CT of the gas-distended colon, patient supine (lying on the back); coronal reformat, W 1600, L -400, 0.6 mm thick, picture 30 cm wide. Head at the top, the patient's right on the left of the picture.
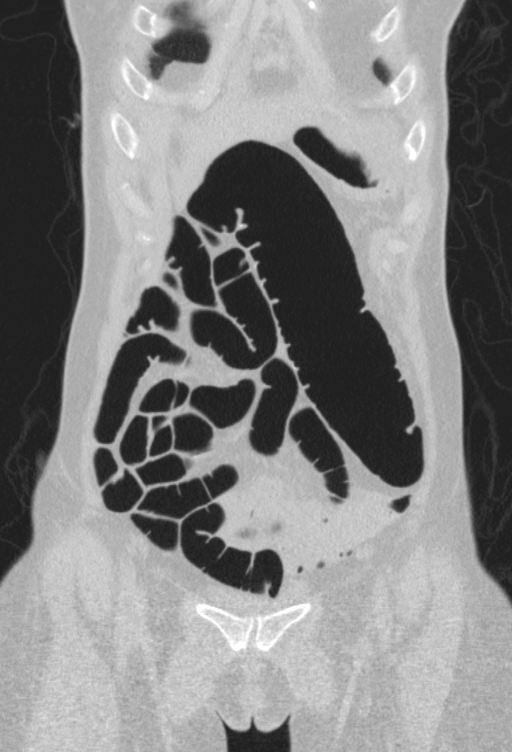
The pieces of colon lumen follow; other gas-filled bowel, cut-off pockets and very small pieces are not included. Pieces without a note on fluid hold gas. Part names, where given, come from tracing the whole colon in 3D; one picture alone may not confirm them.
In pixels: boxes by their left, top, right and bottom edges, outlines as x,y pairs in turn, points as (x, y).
Colon lumen: 2 pieces.
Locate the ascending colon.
On the patient's right, (l=174, t=415, r=211, b=450), 1.9 cm wide.
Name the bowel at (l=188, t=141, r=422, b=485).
Transverse colon running into the right colic (hepatic) flexure, 5.2 cm wide.